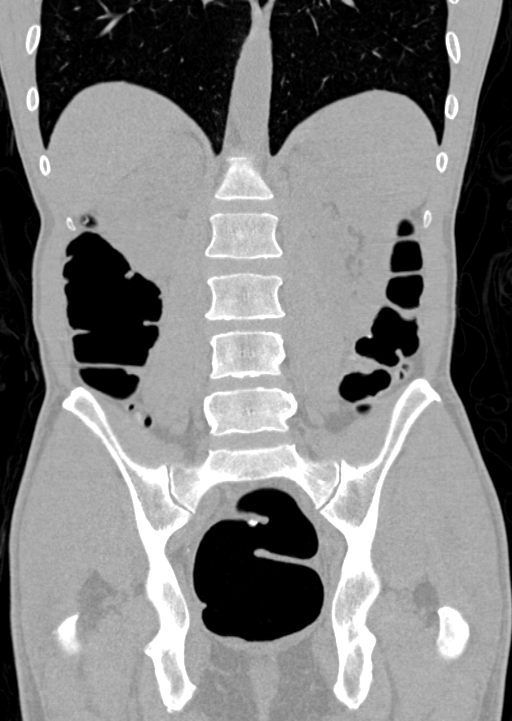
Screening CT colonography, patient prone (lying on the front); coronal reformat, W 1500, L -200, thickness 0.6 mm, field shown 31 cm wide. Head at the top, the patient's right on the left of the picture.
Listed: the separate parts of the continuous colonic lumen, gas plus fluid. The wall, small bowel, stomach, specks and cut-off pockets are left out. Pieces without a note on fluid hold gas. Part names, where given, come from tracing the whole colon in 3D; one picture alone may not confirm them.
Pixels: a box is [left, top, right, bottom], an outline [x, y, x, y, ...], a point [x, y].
Colon lumen: 8 pieces.
1. Ascending colon near the cecum, on the patient's right: [63, 232, 161, 364]; 3.9 cm wide.
2. Upper cecum or lowest ascending colon, on the patient's right: [80, 368, 138, 398]; 1.7 cm wide.
3. Rectum near the sigmoid colon, near the midline: [194, 489, 322, 640]; 5.0 cm wide.
4. Sigmoid-descending junction, on the patient's left: [340, 370, 390, 401]; 1.6 cm wide.
5. Descending colon, on the patient's left: outline [383, 308, 394, 310, 403, 321, 414, 321, 416, 325, 415, 351, 404, 355, 400, 347, 395, 348, 394, 354, 398, 360, 393, 365, 380, 363, 372, 356, 362, 355, 356, 350, 358, 340, 373, 337, 372, 327]; 2.1 cm wide.
6. Descending colon, on the patient's left: [387, 275, 422, 307]; 1.7 cm wide.
7. Descending colon, on the patient's left: [391, 241, 421, 270]; 1.7 cm wide.
8. Descending colon, on the patient's left: [398, 222, 411, 235]; 0.7 cm wide.